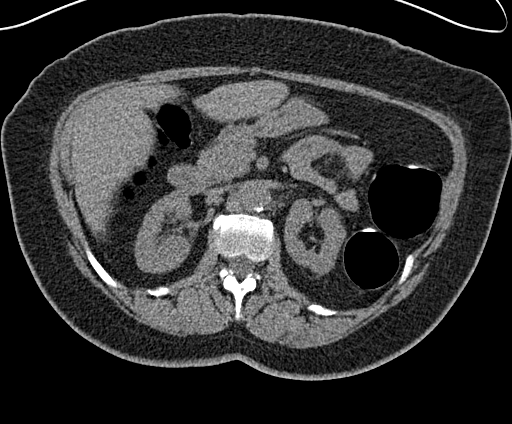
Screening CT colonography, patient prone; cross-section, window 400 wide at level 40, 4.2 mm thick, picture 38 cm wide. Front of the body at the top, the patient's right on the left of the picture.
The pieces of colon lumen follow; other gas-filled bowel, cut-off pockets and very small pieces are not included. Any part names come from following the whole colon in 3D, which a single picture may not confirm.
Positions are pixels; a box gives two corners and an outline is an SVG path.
The slice lies about 10 cm above the iliac crests. 3 separate pieces of colon lumen.
Transverse colon near the hepatic flexure, on the patient's right, at x1=160 y1=107 x2=189 y2=146: 1.8 cm wide, gas-filled, no fluid. Descending colon, on the patient's left, at x1=345 y1=233 x2=396 y2=287: 3.7 cm wide, gas-filled; some tagged residue lies along the wall. Transverse colon, on the patient's left, at x1=370 y1=165 x2=440 y2=236: 4.8 cm wide, under 5% fluid, up to 4 mm deep, fluid at x1=406 y1=165 x2=426 y2=170.